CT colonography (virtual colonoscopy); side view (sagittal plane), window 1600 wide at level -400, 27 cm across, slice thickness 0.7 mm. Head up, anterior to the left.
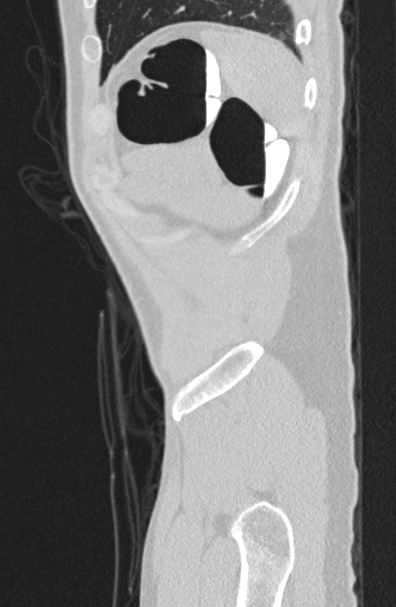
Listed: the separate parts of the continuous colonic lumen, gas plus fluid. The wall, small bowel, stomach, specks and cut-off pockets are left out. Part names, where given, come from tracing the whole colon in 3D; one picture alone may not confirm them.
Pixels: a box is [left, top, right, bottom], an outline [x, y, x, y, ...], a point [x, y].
Position: supine (lying on the back), as the fluid layers on the back side.
The plane lies 12 cm left of the midline. The open lumen of the colon shows in 2 places.
1. Left colic (splenic) flexure running into the transverse colon: [117, 39, 219, 143]; 3.6 cm wide; fluid fills about 10%, contrast-tagged, about 1480 HU, up to 11 mm deep, fluid at [204, 50, 219, 122].
2. Descending colon: outline [230, 98, 248, 105, 276, 132, 276, 140, 263, 142, 263, 145, 288, 146, 282, 173, 267, 195, 256, 195, 249, 190, 263, 184, 237, 184, 229, 180, 213, 153, 211, 132, 223, 104]; 3.7 cm wide; about 25% fluid, contrast-tagged, about 970 HU, up to 18 mm deep, fluid at [263, 123, 276, 142] and [262, 145, 288, 195].